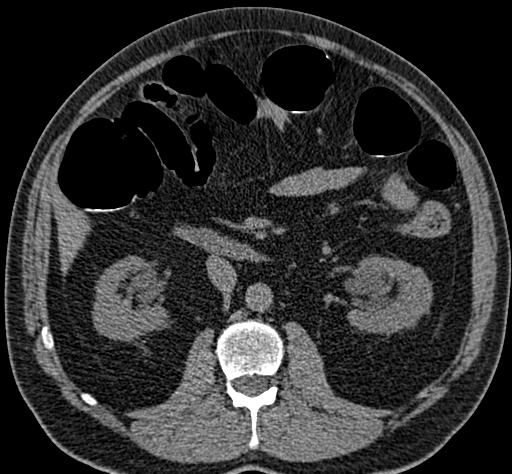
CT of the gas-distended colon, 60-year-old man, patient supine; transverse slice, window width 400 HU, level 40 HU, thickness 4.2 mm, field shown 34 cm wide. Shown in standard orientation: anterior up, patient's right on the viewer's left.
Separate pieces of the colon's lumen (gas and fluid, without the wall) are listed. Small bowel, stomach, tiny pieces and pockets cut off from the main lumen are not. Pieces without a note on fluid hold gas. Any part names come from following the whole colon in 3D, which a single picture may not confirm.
Pixels: a box is [left, top, right, bottom], an outline [x, y, x, y, ...], a point [x, y].
Level: about 8 cm above the top of the iliac crests. Colon lumen: 4 pieces.
1. Colon, on the patient's right: [60, 120, 160, 211]; 4.6 cm wide.
2. Colon, on the patient's left: [265, 47, 328, 109]; 3.8 cm wide.
3. Colon, on the patient's left: [355, 88, 418, 153]; 3.8 cm wide.
4. Colon, on the patient's left: [410, 143, 453, 186]; 2.6 cm wide.